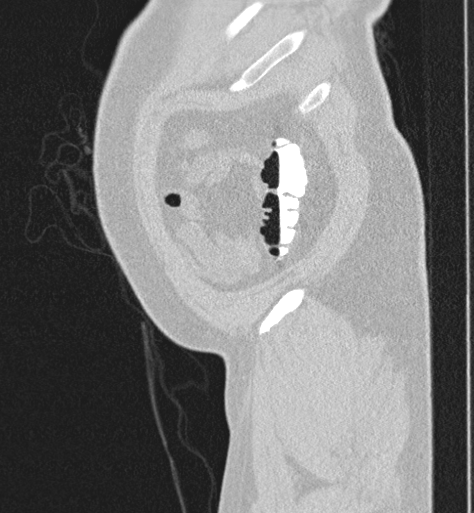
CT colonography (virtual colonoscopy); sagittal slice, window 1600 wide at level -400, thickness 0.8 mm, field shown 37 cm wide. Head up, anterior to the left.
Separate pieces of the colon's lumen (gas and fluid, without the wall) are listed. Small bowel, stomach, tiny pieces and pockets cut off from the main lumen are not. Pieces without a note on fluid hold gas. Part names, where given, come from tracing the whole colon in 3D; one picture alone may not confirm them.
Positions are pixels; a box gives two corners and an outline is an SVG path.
Patient supine (face up): fluid settles along the posterior wall.
The plane lies 16 cm left of the midline. Colon lumen: 4 pieces.
1. Descending colon: x1=261 y1=149 x2=306 y2=188; 3.0 cm wide; 70% of it is fluid, tagged (950 HU), up to 24 mm deep, fluid at x1=276 y1=149 x2=306 y2=188.
2. Descending colon: x1=261 y1=193 x2=298 y2=245; 2.0 cm wide; about 55% fluid, tagged bright, near 960 HU, up to 17 mm deep, fluid at x1=277 y1=193 x2=298 y2=245.
3. Descending colon near the sigmoid colon: x1=270 y1=247 x2=287 y2=255; 0.6 cm wide; fluid fills about 60%, contrast-tagged, about 870 HU, up to 8 mm deep, fluid at x1=278 y1=247 x2=287 y2=255.
4. Descending colon: x1=277 y1=139 x2=295 y2=146; 0.6 cm wide; fluid-filled, almost no gas, contrast-tagged, about 840 HU.